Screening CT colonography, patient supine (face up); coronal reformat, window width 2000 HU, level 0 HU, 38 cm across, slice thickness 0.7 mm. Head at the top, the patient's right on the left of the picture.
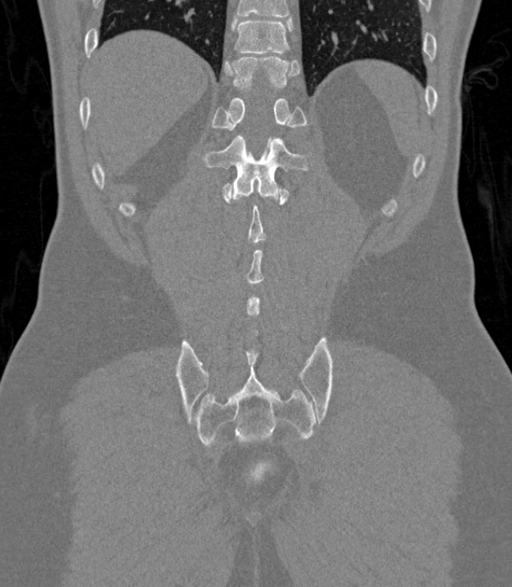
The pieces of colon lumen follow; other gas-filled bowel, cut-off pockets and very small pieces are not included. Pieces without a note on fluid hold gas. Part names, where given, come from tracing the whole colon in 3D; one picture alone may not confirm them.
Pixels: a box is [left, top, right, bottom], an outline [x, y, x, y, ...], a point [x, y].
The open lumen of the colon shows in one place.
Rectum, near the midline, at [251, 463, 267, 479]: 0.7 cm wide, fluid-filled, almost no gas, tagged (330 HU).